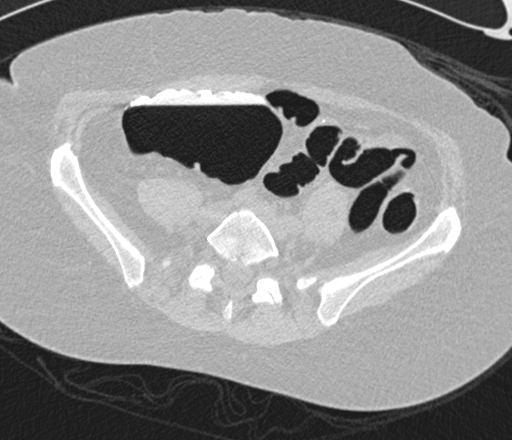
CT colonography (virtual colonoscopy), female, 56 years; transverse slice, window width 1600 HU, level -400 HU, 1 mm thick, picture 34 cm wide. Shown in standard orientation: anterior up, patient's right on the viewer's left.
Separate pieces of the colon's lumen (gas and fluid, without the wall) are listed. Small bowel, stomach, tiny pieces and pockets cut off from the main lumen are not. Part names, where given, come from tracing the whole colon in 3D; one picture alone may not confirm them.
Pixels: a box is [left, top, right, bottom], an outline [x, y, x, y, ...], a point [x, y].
The fluid lies against the anterior wall of the bowel, so the patient is prone (lying on the front).
Height: about 2 cm below the iliac crests. The open lumen of the colon shows in 2 places.
| Part | Side | Place | Width | Content |
| --- | --- | --- | --- | --- |
| stretch from the ascending colon to the cecum | on the patient's right | [123, 89, 281, 183] | 5.7 cm | fluid fills about 15%, tagged bright, near 440 HU, up to 14 mm deep, fluid at [128, 89, 264, 109] |
| junction of the sigmoid and descending colon | on the patient's left | [383, 193, 414, 231] | 1.8 cm | gas-filled, no fluid |